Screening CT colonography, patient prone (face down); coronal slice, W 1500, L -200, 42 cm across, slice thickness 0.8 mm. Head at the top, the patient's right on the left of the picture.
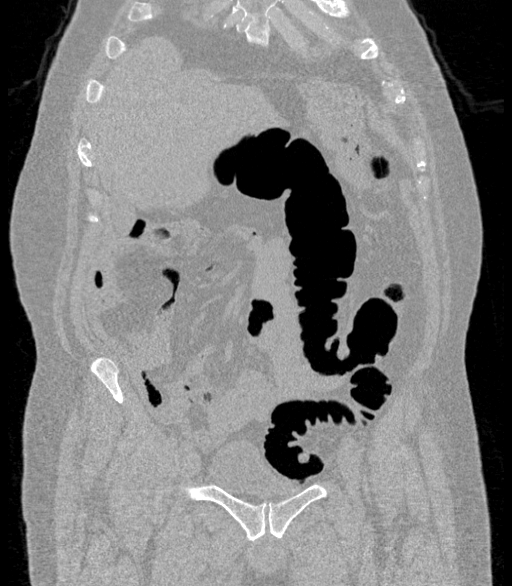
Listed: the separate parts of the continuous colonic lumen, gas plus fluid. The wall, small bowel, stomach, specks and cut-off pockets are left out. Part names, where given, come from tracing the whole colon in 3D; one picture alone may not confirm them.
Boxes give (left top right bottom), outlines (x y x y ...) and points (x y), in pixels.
Colon lumen: 5 pieces.
1. Transverse colon running into the hepatic flexure, on the patient's left: outline (271 129 288 133 285 148 300 138 319 152 344 199 348 219 340 229 350 231 355 243 351 273 335 278 345 290 330 299 336 329 325 338 324 350 337 340 335 356 340 361 349 356 348 335 369 299 382 300 396 316 386 352 376 352 372 363 341 374 312 368 299 316 306 307 295 293 303 288 295 284 298 267 289 248 293 238 285 207 292 189 259 198 242 192 235 174 227 184 215 172 225 150); 4.9 cm wide; gas-filled, no fluid.
2. Sigmoid colon, on the patient's left: outline (297 401 335 402 349 410 353 416 350 422 342 414 336 422 328 412 326 420 316 416 312 424 305 418 303 433 291 431 294 439 286 445 288 448 301 449 296 454 297 461 300 464 308 463 313 455 322 464 318 472 302 479 290 478 274 467 264 447 269 429 275 427 272 422 273 411 281 404); 2.4 cm wide; gas only.
3. Sigmoid colon, on the patient's left: (351 368 390 409); 2.3 cm wide; gas-filled, no fluid.
4. Transverse colon, on the patient's left: (373 159 386 177); 0.8 cm wide; no fluid.
5. Transverse colon, on the patient's left: (386 288 401 299); 0.8 cm wide; filled with gas.